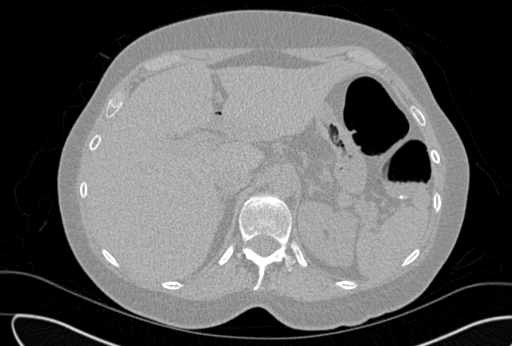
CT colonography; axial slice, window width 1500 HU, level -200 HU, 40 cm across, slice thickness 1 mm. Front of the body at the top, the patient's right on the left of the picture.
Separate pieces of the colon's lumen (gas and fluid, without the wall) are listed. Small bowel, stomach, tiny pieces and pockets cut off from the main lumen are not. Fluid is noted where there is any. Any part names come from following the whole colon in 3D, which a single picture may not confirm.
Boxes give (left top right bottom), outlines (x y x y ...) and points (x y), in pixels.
The fluid lies against the posterior wall of the bowel, so the patient is supine.
Height: about 13 cm above the top of the iliac crests. The open lumen of the colon shows in 2 places.
| Part | Side | Place | Width | Content |
| --- | --- | --- | --- | --- |
| splenic flexure running into the transverse colon | on the patient's left | (344 77 408 154) | 3.7 cm | gas |
| descending colon near the splenic flexure | on the patient's left | (384 140 430 201) | 3.2 cm | about 35% fluid, untagged (40 HU), up to 17 mm deep, fluid at (384 180 428 201) |